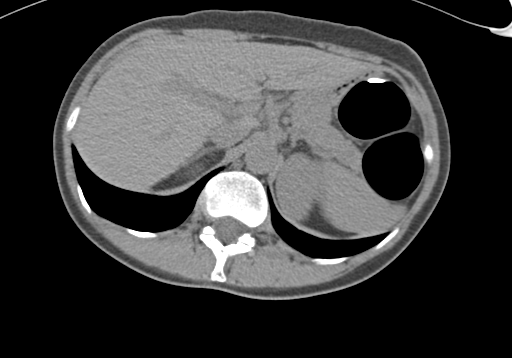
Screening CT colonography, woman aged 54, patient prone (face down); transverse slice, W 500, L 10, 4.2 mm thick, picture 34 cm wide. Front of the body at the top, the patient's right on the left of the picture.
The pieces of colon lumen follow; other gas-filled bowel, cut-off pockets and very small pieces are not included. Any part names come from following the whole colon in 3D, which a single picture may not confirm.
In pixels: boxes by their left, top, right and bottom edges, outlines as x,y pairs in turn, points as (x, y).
The slice lies about 12 cm above the iliac crests. The open lumen of the colon shows in 2 places.
1. Transverse colon near the left colic (splenic) flexure, on the patient's left: (l=340, t=79, r=408, b=137); 3.6 cm wide; under 5% fluid, contrast-tagged, about 720 HU, up to 3 mm deep, fluid at (l=366, t=79, r=385, b=83).
2. Descending colon near the left colic (splenic) flexure, on the patient's left: (l=363, t=135, r=422, b=197); 3.7 cm wide; filled with gas.
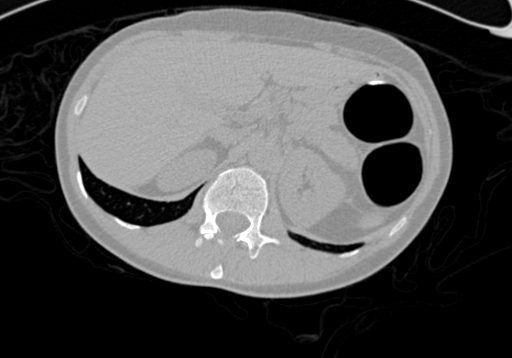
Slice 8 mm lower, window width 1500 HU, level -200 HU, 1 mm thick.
2 separate pieces of colon lumen.
1. Transverse colon near the left colic (splenic) flexure, on the patient's left: (l=344, t=81, r=412, b=141); 3.8 cm wide; a little fluid, tagged (580 HU), up to 3 mm deep, fluid at (l=365, t=81, r=382, b=85).
2. Descending colon near the left colic (splenic) flexure, on the patient's left: (l=362, t=143, r=421, b=205); 3.7 cm wide; gas-filled, no fluid.
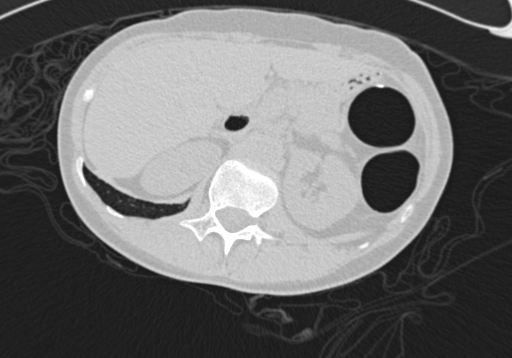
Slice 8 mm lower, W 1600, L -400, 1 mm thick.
The open lumen of the colon shows in 2 places.
1. Transverse colon near the left colic (splenic) flexure, on the patient's left: (l=349, t=84, r=414, b=146); 3.8 cm wide; gas only.
2. Descending colon, on the patient's left: (l=362, t=151, r=418, b=211); 3.4 cm wide; gas-filled, no fluid.